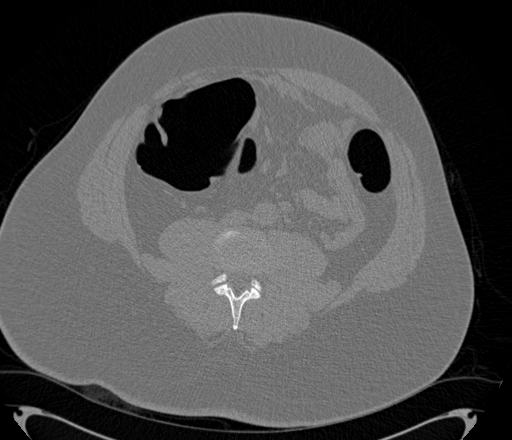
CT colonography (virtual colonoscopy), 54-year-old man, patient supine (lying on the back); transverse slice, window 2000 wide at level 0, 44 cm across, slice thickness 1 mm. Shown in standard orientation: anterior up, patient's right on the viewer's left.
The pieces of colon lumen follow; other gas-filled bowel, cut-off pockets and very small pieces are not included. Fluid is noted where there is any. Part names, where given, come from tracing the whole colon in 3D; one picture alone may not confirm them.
Positions are pixels; a box gives two corners and an outline is an SVG path.
Height: about 2 cm above the top of the iliac crests. Colon lumen: 3 pieces.
Ascending colon near the cecum, on the patient's right, at outline M234 78L249 84L255 102L231 143L236 144L222 173L210 175L208 185L201 189L185 190L146 172L137 161V149L146 143L148 125H154L164 147L168 144V135L159 122L163 104Z: 5.9 cm wide. Cecum-ascending junction, near the midline, at x1=239 y1=139 x2=255 y2=172: 1.2 cm wide. Descending colon, on the patient's left, at x1=348 y1=129 x2=389 y2=191: 3.2 cm wide.